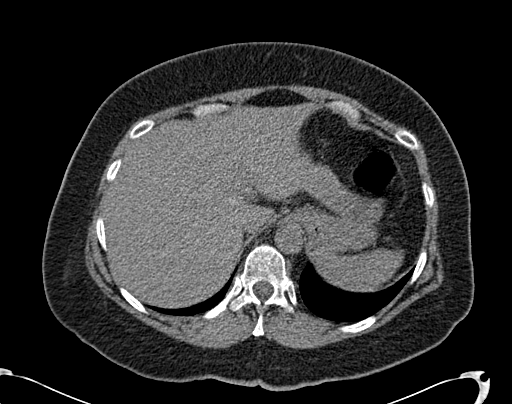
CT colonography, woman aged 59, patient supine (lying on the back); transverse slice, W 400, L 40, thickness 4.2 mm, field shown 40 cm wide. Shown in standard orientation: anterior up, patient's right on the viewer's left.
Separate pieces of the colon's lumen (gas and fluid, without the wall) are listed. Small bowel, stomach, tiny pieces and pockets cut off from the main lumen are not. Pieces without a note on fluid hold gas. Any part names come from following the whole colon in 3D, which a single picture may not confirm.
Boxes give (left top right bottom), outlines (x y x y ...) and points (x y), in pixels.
Height: about 19 cm above the iliac crests. One piece of colon lumen.
| Part | Side | Place | Width |
| --- | --- | --- | --- |
| splenic flexure | on the patient's left | (357 156 391 185) | 1.8 cm |
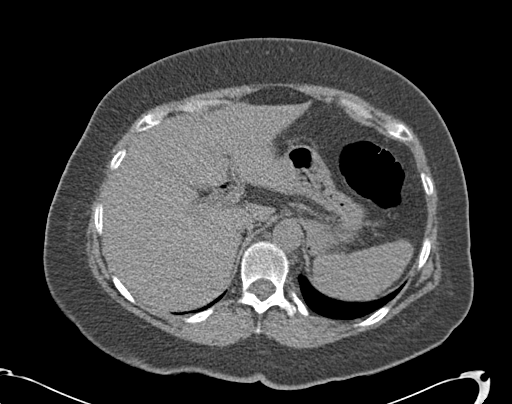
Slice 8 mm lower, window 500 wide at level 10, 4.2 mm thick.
The open lumen of the colon shows in one place.
| Part | Side | Place | Width |
| --- | --- | --- | --- |
| splenic flexure | on the patient's left | (342 144 402 205) | 3.3 cm |
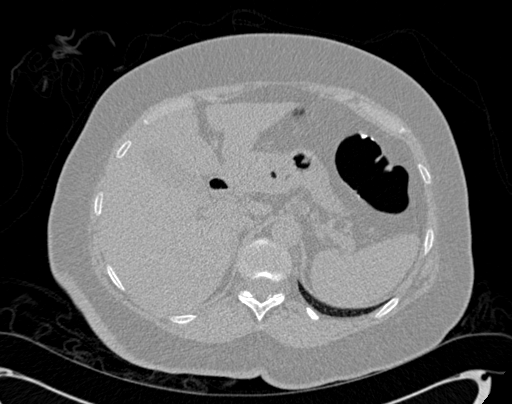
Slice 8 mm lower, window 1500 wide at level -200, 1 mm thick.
The open lumen of the colon shows in one place.
| Part | Side | Place | Width | Content |
| --- | --- | --- | --- | --- |
| splenic flexure | on the patient's left | outline (357 134 363 140 368 137 379 147 380 154 373 160 377 163 385 158 384 172 391 172 396 166 406 172 407 204 403 210 389 212 375 208 340 175 336 164 338 147 345 139) | 3.1 cm | gas, with bright residue at its wall |